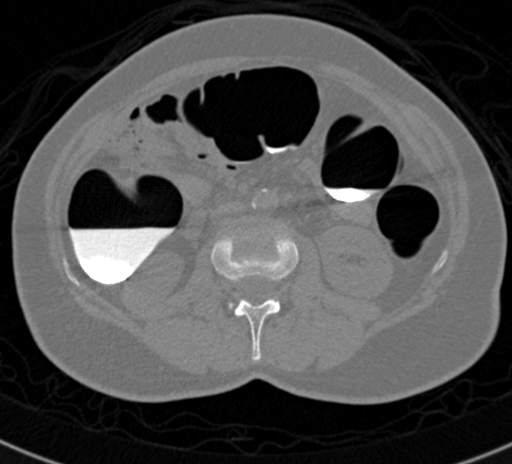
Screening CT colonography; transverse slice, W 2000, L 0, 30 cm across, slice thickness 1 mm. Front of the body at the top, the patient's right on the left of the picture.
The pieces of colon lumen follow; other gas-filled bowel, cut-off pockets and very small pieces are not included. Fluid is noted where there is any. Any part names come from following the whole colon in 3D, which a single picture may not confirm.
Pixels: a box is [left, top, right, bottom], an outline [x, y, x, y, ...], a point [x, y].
Patient supine: fluid settles along the posterior wall.
The slice lies about 6 cm above the top of the iliac crests. Colon lumen: 4 pieces.
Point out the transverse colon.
Across the midline, [184, 67, 318, 160], 4.2 cm wide, under 5% fluid, tagged bright, near 760 HU, up to 6 mm deep, fluid at [267, 143, 296, 152]; on the patient's left, [322, 116, 397, 202], 3.5 cm wide, 15% of it is fluid, tagged bright, near 1860 HU, up to 10 mm deep, fluid at [326, 186, 378, 202].
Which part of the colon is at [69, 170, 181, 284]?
Ascending colon near the right colic (hepatic) flexure, 4.6 cm wide, 45% of it is fluid, tagged bright, near 910 HU, up to 35 mm deep, fluid at [70, 226, 174, 284].
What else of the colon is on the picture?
Descending colon, on the patient's left, [377, 186, 438, 256], 3.4 cm wide.